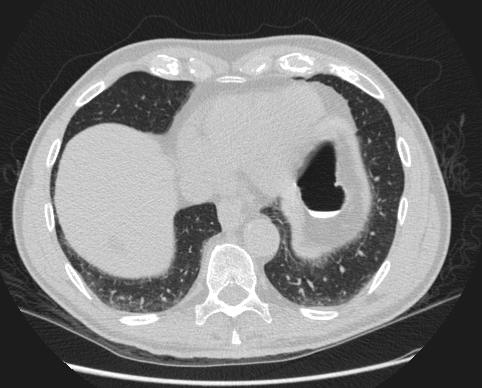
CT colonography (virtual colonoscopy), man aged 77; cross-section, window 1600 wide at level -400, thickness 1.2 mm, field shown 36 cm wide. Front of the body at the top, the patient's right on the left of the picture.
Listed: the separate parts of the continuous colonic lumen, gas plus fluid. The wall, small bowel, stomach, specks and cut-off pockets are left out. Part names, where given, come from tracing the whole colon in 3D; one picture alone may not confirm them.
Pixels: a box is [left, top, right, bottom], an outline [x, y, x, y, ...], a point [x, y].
The fluid lies against the back wall of the bowel, so the patient is supine (face up).
Level: about 17 cm above the top of the iliac crests. One piece of colon lumen.
1. Left colic (splenic) flexure, on the patient's left: outline [326, 144, 332, 146, 334, 154, 333, 186, 341, 188, 343, 197, 337, 213, 319, 217, 310, 213, 309, 207, 302, 198, 302, 188, 297, 184, 309, 162]; 2.5 cm wide; fluid fills about 10%, tagged bright, near 1050 HU, up to 7 mm deep, fluid at [310, 209, 338, 217].